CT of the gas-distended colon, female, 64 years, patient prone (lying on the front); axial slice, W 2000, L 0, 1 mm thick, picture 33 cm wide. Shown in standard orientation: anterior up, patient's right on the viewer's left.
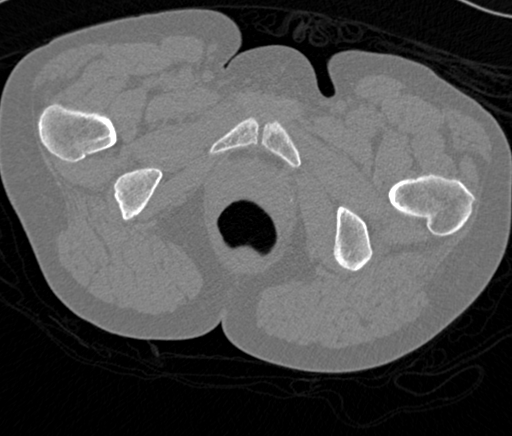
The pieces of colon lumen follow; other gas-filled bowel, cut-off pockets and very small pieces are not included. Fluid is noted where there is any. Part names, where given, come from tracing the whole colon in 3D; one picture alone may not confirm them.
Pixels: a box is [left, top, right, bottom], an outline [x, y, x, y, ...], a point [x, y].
Height: about 16 cm below the top of the iliac crests. The open lumen of the colon shows in one place.
Rectum, near the midline, at [218, 201, 275, 251]: 2.6 cm wide.